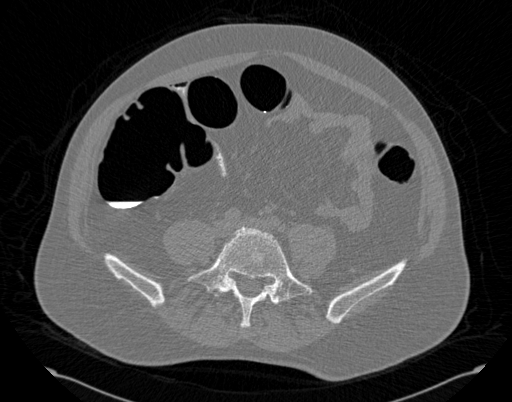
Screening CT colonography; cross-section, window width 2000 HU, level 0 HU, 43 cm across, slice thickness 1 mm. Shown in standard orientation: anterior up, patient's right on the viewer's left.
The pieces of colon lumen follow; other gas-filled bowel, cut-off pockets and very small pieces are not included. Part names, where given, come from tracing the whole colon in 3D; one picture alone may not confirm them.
Pixels: a box is [left, top, right, bottom], an outline [x, y, x, y, ...], a point [x, y].
The fluid lies against the posterior wall of the bowel, so the patient is supine.
The slice lies about 1 cm below the top of the iliac crests. 4 separate pieces of colon lumen.
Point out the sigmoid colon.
On the patient's right, [188, 77, 236, 127], 3.8 cm wide, gas-filled, no fluid; near the midline, [241, 65, 285, 110], 3.4 cm wide, gas-filled, no fluid.
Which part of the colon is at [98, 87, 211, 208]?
Cecum near the ascending colon, 5.2 cm wide, under 5% fluid, tagged bright, near 2000 HU, up to 7 mm deep, fluid at [109, 200, 141, 208].
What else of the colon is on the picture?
Sigmoid-descending junction, on the patient's left, [378, 146, 413, 182], 2.4 cm wide, no fluid.